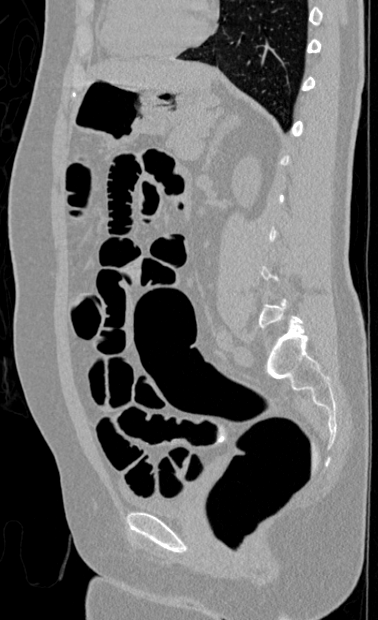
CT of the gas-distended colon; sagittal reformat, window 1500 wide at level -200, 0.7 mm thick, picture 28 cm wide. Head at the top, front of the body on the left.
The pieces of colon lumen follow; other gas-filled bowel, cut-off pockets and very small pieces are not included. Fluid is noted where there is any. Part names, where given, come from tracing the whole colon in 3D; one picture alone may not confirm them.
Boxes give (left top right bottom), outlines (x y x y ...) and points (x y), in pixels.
Position: supine, as the fluid layers on the back side.
The plane lies 3 cm left of the midline. Colon lumen: 5 pieces.
Transverse colon at (66 163 90 206): 1.8 cm wide. Transverse colon at (71 298 100 339): 2.0 cm wide. Sigmoid colon at outline (132 407 145 413 144 419 147 422 153 415 161 415 166 422 172 417 177 425 183 420 194 425 206 420 215 426 224 426 227 435 220 442 207 444 196 445 185 437 150 443 140 437 128 435 121 428 118 418): 1.9 cm wide, fluid fills about 10%, tagged bright, near 220 HU, up to 10 mm deep, fluid at (215 425 227 441). Sigmoid colon near the rectum at outline (156 289 177 290 188 299 196 328 195 339 188 347 196 349 204 362 225 378 260 397 264 402 261 412 237 421 181 410 166 398 143 366 134 339 138 301): 4.6 cm wide. Rectum at outline (269 418 290 420 309 441 318 444 316 473 320 476 309 478 278 510 257 522 252 531 231 547 219 539 211 525 207 514 209 493 233 458 246 454 237 446 238 440 252 426): 5.1 cm wide, about 5% fluid, near 140 HU, up to 9 mm deep, fluid at (309 440 320 478).